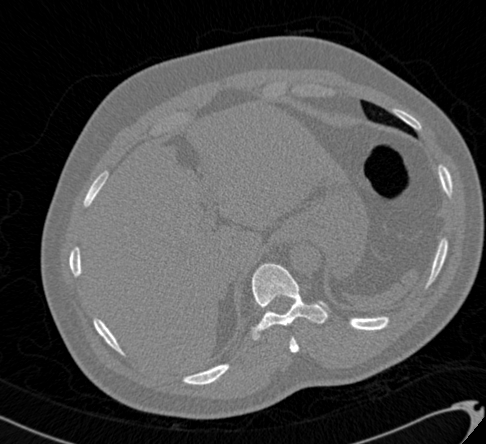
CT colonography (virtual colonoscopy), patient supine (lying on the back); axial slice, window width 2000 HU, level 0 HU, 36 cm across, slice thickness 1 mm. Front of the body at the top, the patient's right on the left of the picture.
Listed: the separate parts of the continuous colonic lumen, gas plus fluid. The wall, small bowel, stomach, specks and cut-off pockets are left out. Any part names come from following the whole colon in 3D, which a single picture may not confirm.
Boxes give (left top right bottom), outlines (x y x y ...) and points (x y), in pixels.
Level: about 19 cm above the top of the iliac crests. Colon lumen: one piece.
Splenic flexure, on the patient's left, at (365 146 407 197): 2.8 cm wide, gas-filled, no fluid.
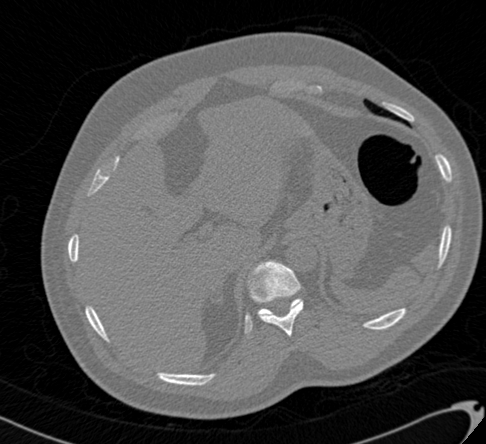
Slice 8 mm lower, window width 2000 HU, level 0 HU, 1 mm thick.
One piece of colon lumen.
Splenic flexure, on the patient's left, at (358 135 420 204): 3.7 cm wide, filled with gas.
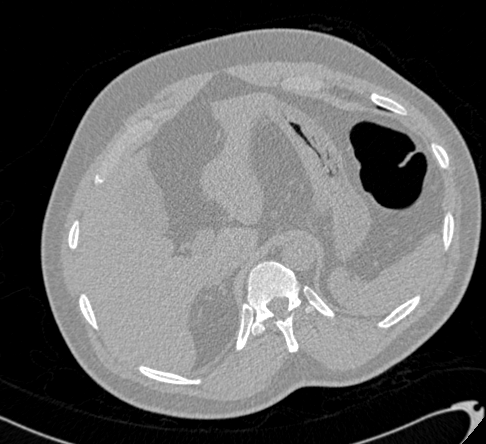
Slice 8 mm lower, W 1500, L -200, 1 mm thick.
Colon lumen: one piece.
Splenic flexure, on the patient's left, at (350 122 426 208): 3.4 cm wide, gas only.